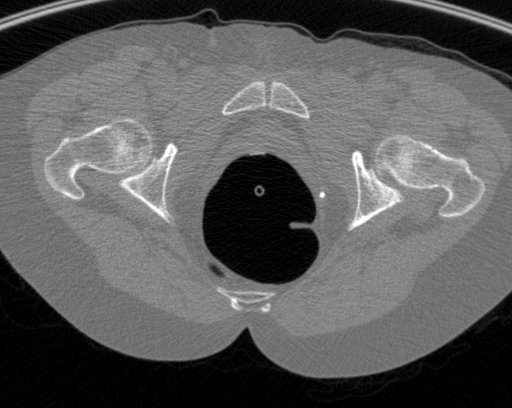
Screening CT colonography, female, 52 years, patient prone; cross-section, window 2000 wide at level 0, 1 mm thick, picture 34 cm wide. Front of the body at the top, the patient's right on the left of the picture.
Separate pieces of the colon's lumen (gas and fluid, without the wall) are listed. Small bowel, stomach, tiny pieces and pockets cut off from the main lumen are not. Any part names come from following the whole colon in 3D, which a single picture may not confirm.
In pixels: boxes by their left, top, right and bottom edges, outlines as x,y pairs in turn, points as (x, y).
The slice lies about 15 cm below the top of the iliac crests. Colon lumen: one piece.
1. Rectum, across the midline: (l=203, t=154, r=317, b=282); 5.6 cm wide; gas-filled, no fluid.